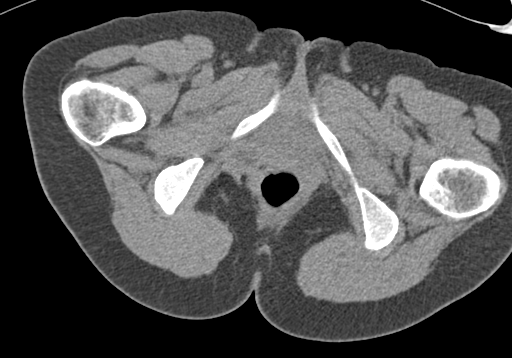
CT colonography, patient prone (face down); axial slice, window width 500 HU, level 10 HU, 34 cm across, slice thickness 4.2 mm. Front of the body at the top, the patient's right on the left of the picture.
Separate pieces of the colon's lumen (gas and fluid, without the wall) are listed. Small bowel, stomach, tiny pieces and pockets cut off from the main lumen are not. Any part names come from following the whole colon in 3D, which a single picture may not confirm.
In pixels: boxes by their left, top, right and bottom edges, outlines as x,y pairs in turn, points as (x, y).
Level: about 19 cm below the iliac crests. One piece of colon lumen.
| Part | Place | Width | Content |
| --- | --- | --- | --- |
| rectum | (l=262, t=175, r=296, b=203) | 1.6 cm | gas-filled, no fluid |